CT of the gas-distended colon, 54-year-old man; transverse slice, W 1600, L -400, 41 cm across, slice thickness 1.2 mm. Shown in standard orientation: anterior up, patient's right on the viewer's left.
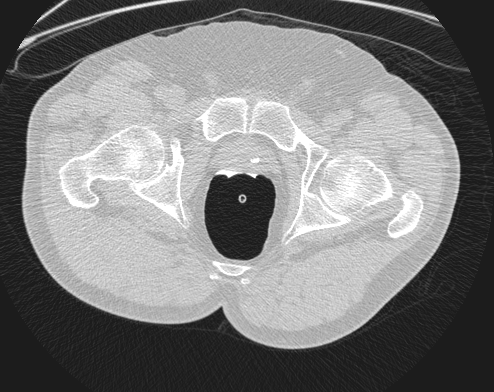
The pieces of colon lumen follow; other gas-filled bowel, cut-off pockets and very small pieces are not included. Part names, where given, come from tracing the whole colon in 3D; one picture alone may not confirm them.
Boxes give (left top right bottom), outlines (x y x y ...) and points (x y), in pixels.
Patient prone (face down): fluid settles along the front wall.
Level: about 15 cm below the top of the iliac crests. Colon lumen: one piece.
| Part | Side | Place | Width | Content |
| --- | --- | --- | --- | --- |
| rectum | near the midline | (205 170 274 259) | 5.5 cm | a little fluid, contrast-tagged, about 680 HU, up to 8 mm deep, fluid at (216 170 241 178) |